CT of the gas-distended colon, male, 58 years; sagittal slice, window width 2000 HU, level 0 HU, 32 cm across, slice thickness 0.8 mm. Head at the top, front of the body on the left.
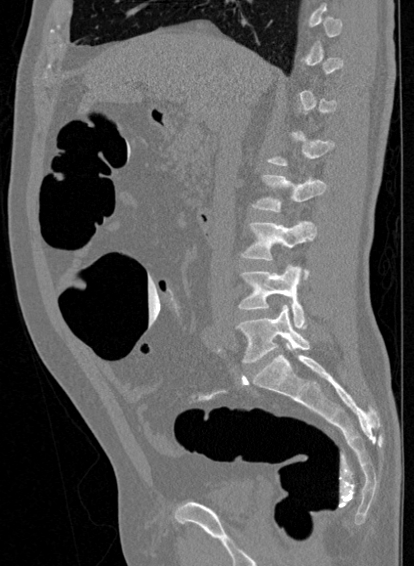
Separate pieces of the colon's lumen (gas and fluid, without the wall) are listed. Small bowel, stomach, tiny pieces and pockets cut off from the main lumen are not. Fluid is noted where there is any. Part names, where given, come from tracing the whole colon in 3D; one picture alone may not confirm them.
Positions are pixels; a box gives two corners and an outline is an SVG path.
Patient supine: fluid settles along the back wall.
The plane lies 3 cm right of the midline. 3 separate pieces of colon lumen.
1. Transverse colon near the right colic (hepatic) flexure: x1=39 y1=114 x2=126 y2=249; 4.5 cm wide; gas, with bright residue at its wall.
2. Cecum: x1=58 y1=253 x2=160 y2=359; 5.8 cm wide; about 5% fluid, tagged bright, near 670 HU, up to 11 mm deep, fluid at x1=147 y1=275 x2=160 y2=327.
3. Rectum near the sigmoid colon: outline M221 407L240 411L257 408L319 430L345 456L352 473V497L340 508L309 510L308 535L291 536L275 519L276 505L289 495L282 486L279 470L303 463L309 456L298 452L271 463L247 461L238 454L231 461H219L180 443L174 429L181 413L202 410L205 422L210 411Z; 4.2 cm wide; 5% of it is fluid, contrast-tagged, about 580 HU, up to 14 mm deep, fluid at x1=336 y1=450 x2=353 y2=508.